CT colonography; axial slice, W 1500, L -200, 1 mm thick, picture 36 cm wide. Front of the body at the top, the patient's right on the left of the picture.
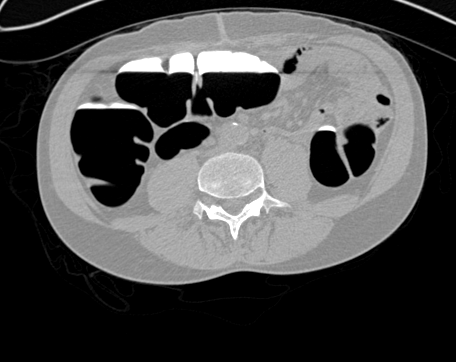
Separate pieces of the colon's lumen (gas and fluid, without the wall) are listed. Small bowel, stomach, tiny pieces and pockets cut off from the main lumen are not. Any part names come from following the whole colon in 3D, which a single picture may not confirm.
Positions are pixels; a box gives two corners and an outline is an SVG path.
The fluid lies against the front wall of the bowel, so the patient is prone (face down).
The slice lies about 2 cm above the iliac crests. The open lumen of the colon shows in 6 places.
| Part | Side | Place | Width | Content |
| --- | --- | --- | --- | --- |
| cecum near the ascending colon | on the patient's right | x1=71 y1=104 x2=152 y2=205 | 4.7 cm | 5% of it is fluid, tagged (700 HU), up to 5 mm deep, fluid at x1=79 y1=104 x2=131 y2=109 |
| transverse colon | on the patient's right | x1=116 y1=53 x2=194 y2=126 | 3.9 cm | about 30% fluid, tagged (860 HU), up to 19 mm deep, fluid at x1=120 y1=53 x2=194 y2=76 |
| transverse colon | on the patient's right | outline M190 122L206 127L208 134L197 145L188 148H180L177 153L170 158H162L156 152L155 148L159 138L168 130L182 123Z | 2.0 cm | gas-filled, no fluid |
| transverse colon | across the midline | x1=192 y1=51 x2=279 y2=116 | 4.3 cm | fluid fills about 35%, tagged (910 HU), up to 19 mm deep, fluid at x1=201 y1=51 x2=276 y2=74 |
| descending colon | on the patient's left | x1=310 y1=126 x2=348 y2=185 | 2.4 cm | about 5% fluid, contrast-tagged, about 970 HU, up to 5 mm deep, fluid at x1=318 y1=126 x2=334 y2=132 |
| descending colon | on the patient's left | x1=344 y1=125 x2=374 y2=175 | 2.1 cm | no fluid |